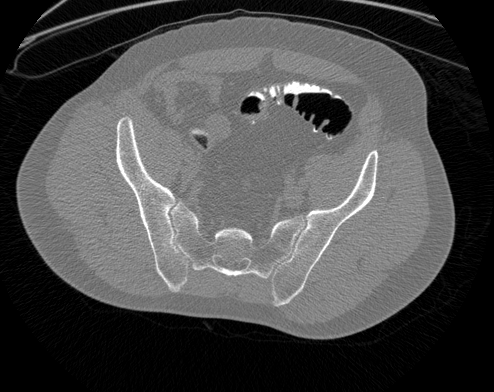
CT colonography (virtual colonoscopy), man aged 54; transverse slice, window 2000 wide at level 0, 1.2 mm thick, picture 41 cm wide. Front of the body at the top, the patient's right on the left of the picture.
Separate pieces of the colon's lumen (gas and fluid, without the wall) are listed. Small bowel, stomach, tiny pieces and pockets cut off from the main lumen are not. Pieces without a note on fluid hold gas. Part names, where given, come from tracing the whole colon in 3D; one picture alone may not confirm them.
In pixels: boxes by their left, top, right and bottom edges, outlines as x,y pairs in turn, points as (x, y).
Patient prone (lying on the front): fluid settles along the anterior wall.
Level: about 8 cm below the iliac crests. The open lumen of the colon shows in 2 places.
1. Sigmoid colon, near the midline: (l=241, t=92, r=261, b=112); 1.1 cm wide; about 25% fluid, tagged bright, near 920 HU, up to 6 mm deep, fluid at (l=248, t=92, r=261, b=98).
2. Sigmoid colon, on the patient's left: outline (294,81,315,85,338,95,350,112,345,126,334,134,323,131,330,122,329,118,324,118,316,128,313,123,315,117,313,112,306,119,306,112,303,110,300,114,296,109,300,99,298,93,292,96,291,105,285,102,284,86); 2.3 cm wide; fluid fills about 25%, tagged bright, near 1040 HU, fluid at (l=284, t=81, r=340, b=98).